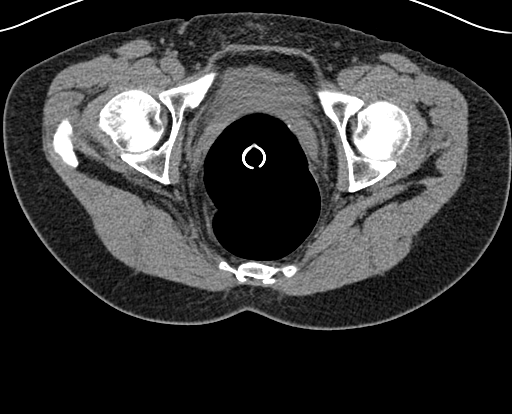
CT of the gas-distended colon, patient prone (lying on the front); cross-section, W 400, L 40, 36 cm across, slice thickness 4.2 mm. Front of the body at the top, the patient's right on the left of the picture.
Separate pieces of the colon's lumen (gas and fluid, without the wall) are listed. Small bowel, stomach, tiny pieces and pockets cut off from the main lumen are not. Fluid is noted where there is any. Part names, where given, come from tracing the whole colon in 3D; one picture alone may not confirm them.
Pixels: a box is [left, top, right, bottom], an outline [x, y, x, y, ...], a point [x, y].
Level: about 12 cm below the iliac crests. The open lumen of the colon shows in one place.
1. Rectum near the sigmoid colon, across the midline: [206, 116, 319, 258] (without the non-lumen island at outline [252, 140, 255, 140, 266, 151, 267, 160, 266, 163, 260, 169, 256, 166, 251, 171, 242, 165, 240, 161, 240, 153]); 5.2 cm wide; gas, with bright residue at its wall.